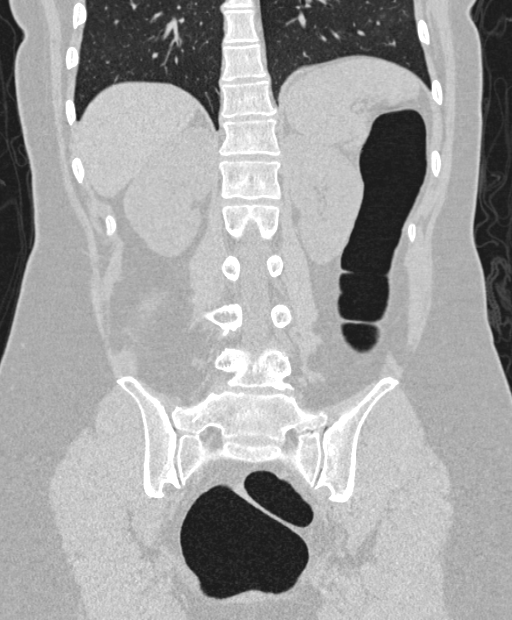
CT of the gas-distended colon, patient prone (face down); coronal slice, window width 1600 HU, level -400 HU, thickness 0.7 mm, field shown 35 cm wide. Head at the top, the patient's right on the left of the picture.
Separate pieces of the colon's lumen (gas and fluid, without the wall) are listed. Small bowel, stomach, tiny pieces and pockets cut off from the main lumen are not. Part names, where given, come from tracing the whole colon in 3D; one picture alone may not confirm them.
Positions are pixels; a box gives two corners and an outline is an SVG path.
The open lumen of the colon shows in 4 places.
1. Rectum, across the midline: x1=181 y1=486 x2=307 y2=597; 6.2 cm wide; gas only.
2. Loop of colon, near the midline: outline M258 471L272 473L290 485L312 512V518L308 524L304 526L293 524L271 512L249 495L245 488V480L251 473Z; 2.2 cm wide; gas only.
3. Loop of colon, on the patient's left: outline M402 111L416 112L423 122L422 183L402 223L384 275L387 297L380 317L344 318L339 306L343 292L340 278L353 272L342 268L341 258L364 197L362 149L377 117Z; 4.5 cm wide; no fluid.
4. Loop of colon, on the patient's left: x1=343 y1=323 x2=375 y2=349; 1.6 cm wide; gas-filled, no fluid.